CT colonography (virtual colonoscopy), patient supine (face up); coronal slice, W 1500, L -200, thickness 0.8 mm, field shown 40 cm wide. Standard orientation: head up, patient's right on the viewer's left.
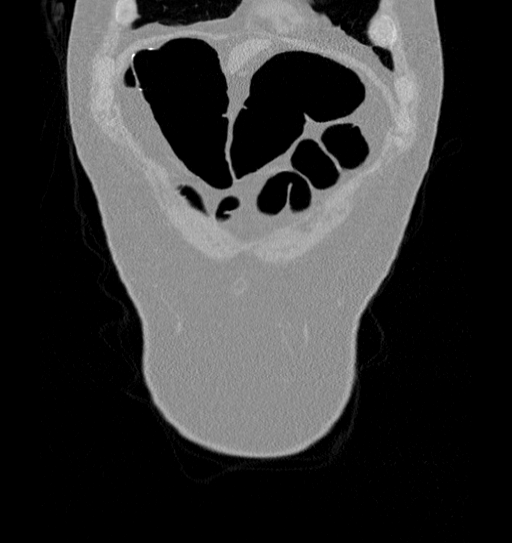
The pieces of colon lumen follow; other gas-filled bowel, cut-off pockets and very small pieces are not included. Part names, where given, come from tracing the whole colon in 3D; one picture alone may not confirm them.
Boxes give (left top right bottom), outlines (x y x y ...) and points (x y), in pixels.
The open lumen of the colon shows in 3 places.
1. Transverse colon, on the patient's right: (125 68 134 86); 0.7 cm wide; gas-filled, no fluid.
2. Transverse colon, on the patient's right: outline (185 38 201 40 216 52 225 79 228 102 221 114 227 119 223 152 231 177 226 188 210 184 174 152 145 98 134 67 139 51 158 50 171 40); 6.2 cm wide; filled with gas.
3. Transverse colon near the splenic flexure, near the midline: outline (290 51 317 54 350 70 364 88 363 99 350 113 330 120 316 121 303 112 301 133 289 147 238 178 230 153 233 128 240 111 248 108 244 102 250 95 253 75 267 60); 5.0 cm wide; filled with gas.